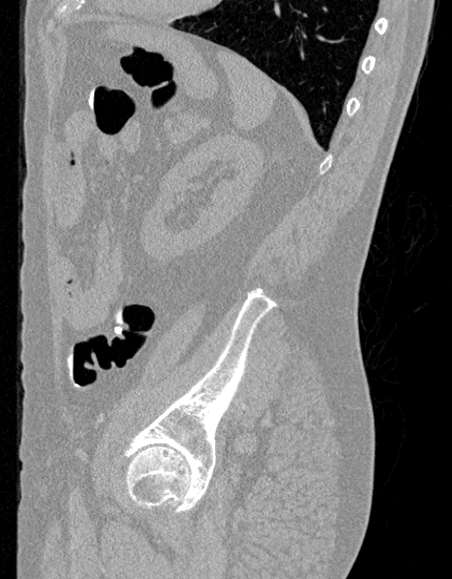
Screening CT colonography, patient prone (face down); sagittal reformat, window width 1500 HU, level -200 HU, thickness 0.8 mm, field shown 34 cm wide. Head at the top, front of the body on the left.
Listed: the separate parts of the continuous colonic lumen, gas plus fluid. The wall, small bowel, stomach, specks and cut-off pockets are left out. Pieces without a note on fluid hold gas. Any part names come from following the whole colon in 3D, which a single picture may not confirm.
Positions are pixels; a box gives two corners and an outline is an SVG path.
The plane lies 7 cm left of the midline. 3 separate pieces of colon lumen.
1. Loop of colon: outline M132 305L147 307L153 314L152 323L147 330L132 332L144 337L142 344L120 367L113 359L109 361V368L101 367L91 349L89 355L92 363L84 360L82 366L94 371L95 378L84 385L76 383L70 376L68 365L75 346L97 336H104L109 347L114 338L125 339V335L117 333L115 328L120 327L121 331L129 332L130 325L126 322L118 324L116 316L119 310Z; 1.9 cm wide; 10% of it is fluid, tagged (670 HU), up to 5 mm deep, fluid at x1=116 y1=310 x2=125 y2=324, x1=115 y1=327 x2=122 y2=333 and x1=68 y1=355 x2=73 y2=378.
2. Loop of colon: x1=89 y1=86 x2=134 y2=134; 2.7 cm wide; fluid fills about 5%, contrast-tagged, about 930 HU, up to 5 mm deep, fluid at x1=89 y1=92 x2=94 y2=106.
3. Loop of colon: outline M134 47L141 48L146 53H156L162 57L163 61L171 65V80L174 84V90L173 94L162 104L156 106L153 103L152 92L166 86L171 80H164L151 86L141 85L122 66L121 59L131 57Z; 2.4 cm wide.